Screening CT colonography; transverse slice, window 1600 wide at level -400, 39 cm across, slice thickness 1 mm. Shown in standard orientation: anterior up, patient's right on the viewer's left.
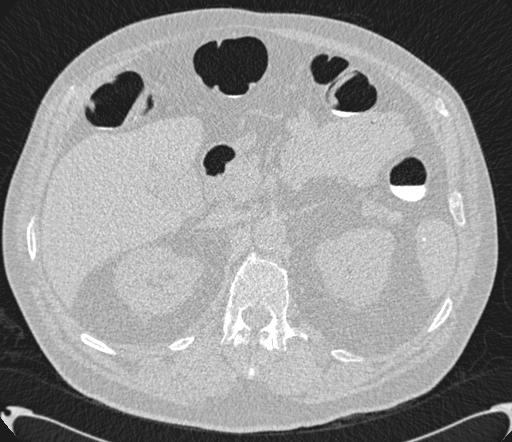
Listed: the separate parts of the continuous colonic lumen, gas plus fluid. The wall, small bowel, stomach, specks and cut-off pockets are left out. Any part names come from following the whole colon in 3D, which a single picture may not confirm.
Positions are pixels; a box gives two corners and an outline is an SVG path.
The fluid lies against the back wall of the bowel, so the patient is supine.
Height: about 10 cm above the iliac crests. Colon lumen: 5 pieces.
Transverse colon, on the patient's right, at outline M125 72L136 73L141 79L142 86L120 124L105 126L92 123L86 115L87 108L92 113L96 108V102L92 95L103 85H112L118 76Z: 2.6 cm wide, gas only. Transverse colon, near the midline, at x1=194 y1=37 x2=267 y2=94: 3.5 cm wide, no fluid. Transverse colon, on the patient's left, at x1=311 y1=55 x2=347 y2=83: 1.6 cm wide, no fluid. Transverse colon, on the patient's left, at x1=333 y1=73 x2=376 y2=115: 2.5 cm wide, about 10% fluid, tagged bright, near 830 HU, up to 5 mm deep, fluid at x1=333 y1=109 x2=357 y2=115. Descending colon near the left colic (splenic) flexure, on the patient's left, at x1=390 y1=158 x2=425 y2=200: 2.6 cm wide, 40% of it is fluid, contrast-tagged, about 840 HU, up to 14 mm deep, fluid at x1=390 y1=183 x2=424 y2=200.